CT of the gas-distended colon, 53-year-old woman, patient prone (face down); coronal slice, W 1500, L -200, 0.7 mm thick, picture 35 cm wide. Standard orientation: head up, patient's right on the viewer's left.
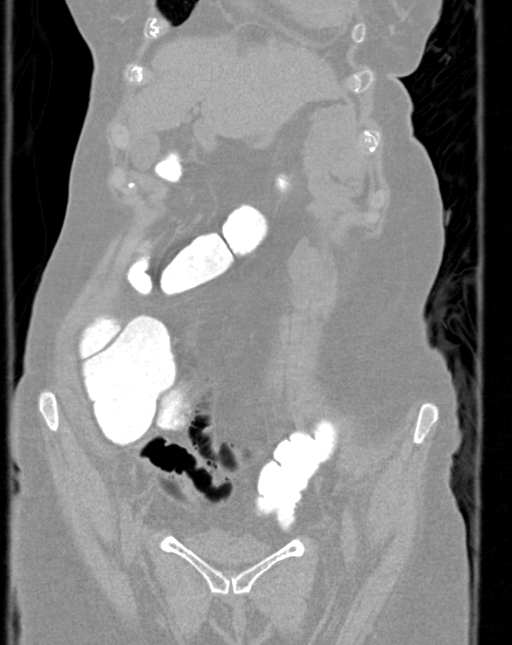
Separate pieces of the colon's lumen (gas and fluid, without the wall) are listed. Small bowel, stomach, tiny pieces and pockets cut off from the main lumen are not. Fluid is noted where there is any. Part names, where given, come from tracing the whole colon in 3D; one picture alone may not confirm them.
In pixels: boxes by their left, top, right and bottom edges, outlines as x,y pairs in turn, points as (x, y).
Colon lumen: 5 pieces.
| Part | Side | Place | Width | Content |
| --- | --- | --- | --- | --- |
| cecum | on the patient's right | (l=79, t=315, r=175, b=425) | 5.0 cm | filled with fluid, tagged (660 HU) |
| transverse colon | on the patient's right | (l=127, t=256, r=151, b=294) | 1.3 cm | filled with fluid, tagged (1030 HU) |
| transverse colon | on the patient's right | (l=154, t=153, r=181, b=180) | 1.5 cm | fluid-filled, almost no gas, contrast-tagged, about 1190 HU |
| transverse colon | near the midline | outline (241,206,256,208,267,221,266,234,259,244,249,252,235,254,231,264,213,278,181,292,164,292,160,285,161,275,176,256,198,236,221,234,229,215) | 2.9 cm | fluid-filled, almost no gas, contrast-tagged, about 750 HU |
| sigmoid colon | near the midline | outline (322,421,335,427,334,449,330,457,321,462,307,486,300,490,300,498,281,503,281,507,293,517,284,525,276,512,262,511,257,505,260,472,275,459,273,453,281,441,299,431,312,435) | 3.1 cm | filled with fluid, contrast-tagged, about 870 HU |